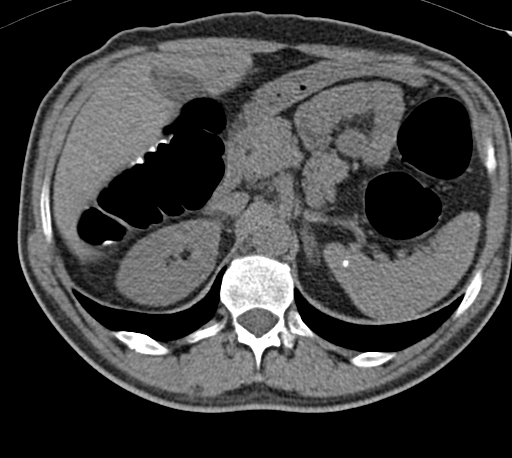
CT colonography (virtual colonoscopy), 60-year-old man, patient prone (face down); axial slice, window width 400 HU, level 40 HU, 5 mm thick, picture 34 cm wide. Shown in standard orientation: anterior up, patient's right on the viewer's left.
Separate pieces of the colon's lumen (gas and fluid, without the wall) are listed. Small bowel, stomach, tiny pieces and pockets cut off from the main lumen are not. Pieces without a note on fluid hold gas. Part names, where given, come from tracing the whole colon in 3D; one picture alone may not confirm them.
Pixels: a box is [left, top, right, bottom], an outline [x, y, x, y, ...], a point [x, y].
Level: about 13 cm above the top of the iliac crests. 5 separate pieces of colon lumen.
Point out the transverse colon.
Transverse colon running into the hepatic flexure, on the patient's right, outline [181, 123, 218, 138, 222, 145, 217, 154, 222, 173, 205, 201, 189, 208, 177, 199, 181, 210, 170, 214, 146, 196, 160, 218, 149, 220, 142, 227, 104, 207, 100, 203, 103, 194, 126, 178, 140, 161, 145, 165, 151, 154, 159, 152, 160, 145, 169, 146, 176, 135, 174, 128], 4.1 cm wide, gas-filled; some tagged residue lies along the wall; on the patient's right, [184, 101, 223, 130], 1.7 cm wide; on the patient's left, [399, 99, 469, 176], 4.3 cm wide.
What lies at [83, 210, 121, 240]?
Hepatic flexure, 1.7 cm wide.
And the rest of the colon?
Descending colon, on the patient's left, [367, 174, 439, 235], 3.7 cm wide.